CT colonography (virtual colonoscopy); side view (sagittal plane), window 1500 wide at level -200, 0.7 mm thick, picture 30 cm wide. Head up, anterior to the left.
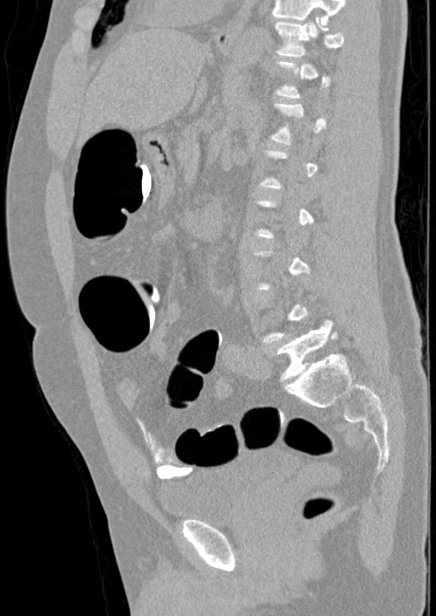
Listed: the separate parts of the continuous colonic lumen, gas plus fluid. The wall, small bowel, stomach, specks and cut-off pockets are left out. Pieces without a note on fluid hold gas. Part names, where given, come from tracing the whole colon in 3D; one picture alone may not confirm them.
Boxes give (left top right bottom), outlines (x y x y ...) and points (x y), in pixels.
The fluid lies against the posterior wall of the bowel, so the patient is supine (lying on the back).
The plane lies 2 cm left of the midline. Colon lumen: 7 pieces.
1. Transverse colon: (74 130 150 237); 4.2 cm wide; 5% of it is fluid, tagged (3070 HU), up to 10 mm deep, fluid at (137 164 150 202).
2. Transverse colon: (79 276 157 352); 4.0 cm wide; about 5% fluid, tagged bright, near 790 HU, fluid at (144 289 157 328).
3. Sigmoid colon: outline (208 330 219 333 222 338 220 346 215 351 212 367 206 373 195 367 185 367 192 374 200 376 202 384 193 400 183 400 181 402 185 405 183 407 175 407 167 390 172 372 177 365 181 364 179 356 186 344); 2.1 cm wide; a little fluid, contrast-tagged, about 460 HU, up to 4 mm deep, fluid at (217 333 222 346).
4. Sigmoid colon: (176 425 237 465); 2.3 cm wide.
5. Rectosigmoid region: (241 408 278 448); 2.4 cm wide; gas, with bright residue at its wall.
6. Rectum near the sigmoid colon: (285 419 330 453); 1.9 cm wide.
7. Rectum: outline (319 499 330 501 330 506 326 510 315 514 312 517 306 517 304 515 304 509 306 504 311 500); 1.1 cm wide.